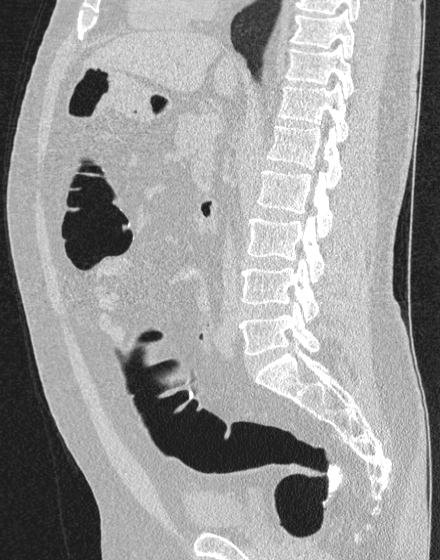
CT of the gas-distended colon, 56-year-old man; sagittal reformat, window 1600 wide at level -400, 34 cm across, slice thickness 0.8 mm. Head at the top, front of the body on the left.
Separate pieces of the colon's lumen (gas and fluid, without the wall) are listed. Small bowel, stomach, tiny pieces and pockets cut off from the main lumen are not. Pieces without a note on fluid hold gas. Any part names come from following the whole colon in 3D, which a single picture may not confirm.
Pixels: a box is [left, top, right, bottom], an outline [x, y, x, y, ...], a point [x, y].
Position: supine, as the fluid layers on the posterior side.
The plane lies 1 cm right of the midline. Colon lumen: 4 pieces.
1. Transverse colon: [62, 175, 131, 269]; 4.1 cm wide.
2. Transverse colon near the hepatic flexure: [79, 165, 102, 173]; 0.6 cm wide.
3. Stretch from the rectum to the sigmoid colon: outline [138, 349, 145, 368, 164, 361, 175, 362, 153, 378, 160, 388, 164, 387, 155, 395, 158, 399, 186, 391, 188, 397, 174, 408, 173, 414, 181, 412, 193, 399, 197, 402, 196, 412, 203, 408, 224, 423, 225, 440, 233, 423, 244, 422, 277, 428, 312, 448, 323, 449, 324, 459, 339, 468, 340, 479, 320, 502, 320, 526, 302, 536, 286, 529, 277, 511, 275, 490, 290, 475, 327, 478, 327, 471, 296, 462, 271, 462, 226, 472, 204, 472, 165, 454, 153, 439, 135, 404, 135, 394, 127, 385, 125, 365]; 4.2 cm wide; a little fluid, tagged bright, near 930 HU, up to 12 mm deep, fluid at [326, 462, 340, 491].
4. Sigmoid colon: [139, 332, 161, 341]; 0.7 cm wide.